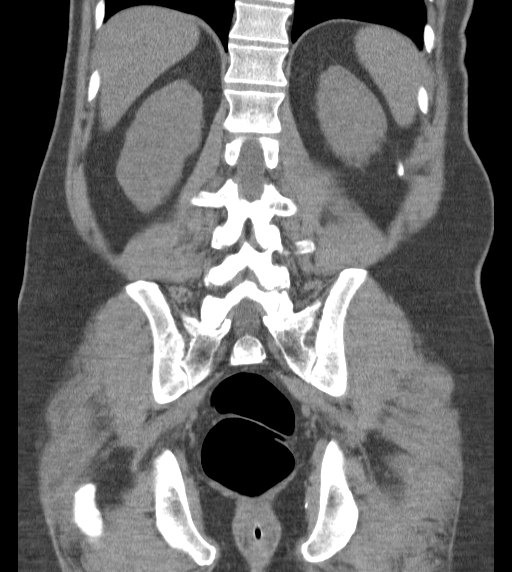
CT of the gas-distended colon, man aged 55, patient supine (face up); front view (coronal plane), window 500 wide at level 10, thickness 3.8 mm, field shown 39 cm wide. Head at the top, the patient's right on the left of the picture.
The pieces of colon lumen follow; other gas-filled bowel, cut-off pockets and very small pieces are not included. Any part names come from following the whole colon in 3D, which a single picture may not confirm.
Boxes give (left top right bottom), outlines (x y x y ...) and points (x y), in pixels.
2 separate pieces of colon lumen.
| Part | Side | Place | Width | Content |
| --- | --- | --- | --- | --- |
| rectum | near the midline | (202 419 292 493) | 5.0 cm | no fluid |
| upper rectum or lowest sigmoid colon | near the midline | outline (238 375 260 377 286 400 293 416 289 432 256 417 231 410 218 410 219 398 215 392 225 380) | 3.0 cm | filled with gas |